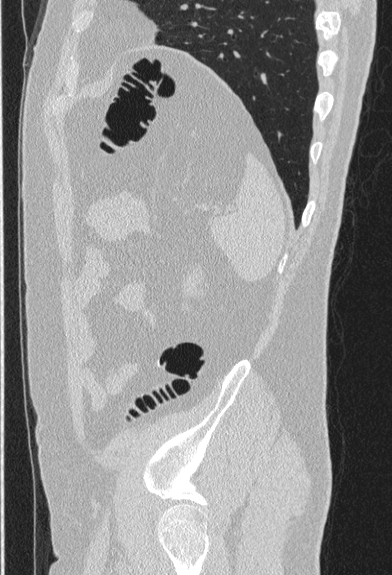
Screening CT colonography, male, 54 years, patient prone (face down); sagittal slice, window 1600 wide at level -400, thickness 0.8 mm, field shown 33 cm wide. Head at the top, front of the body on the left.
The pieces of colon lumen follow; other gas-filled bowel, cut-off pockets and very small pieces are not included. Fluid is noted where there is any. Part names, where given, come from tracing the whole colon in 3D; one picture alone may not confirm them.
In pixels: boxes by their left, top, right and bottom edges, outlines as x,y pairs in turn, points as (x, y).
The plane lies 10 cm left of the midline. Colon lumen: 6 pieces.
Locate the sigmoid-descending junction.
Sigmoid colon near the descending colon, (l=136, t=398, r=146, b=411), 0.6 cm wide; (l=143, t=395, r=155, b=408), 0.7 cm wide; (l=160, t=343, r=203, b=378), 2.4 cm wide; (l=172, t=379, r=189, b=394), 1.1 cm wide.
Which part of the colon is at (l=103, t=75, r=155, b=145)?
Splenic flexure running into the transverse colon, 2.8 cm wide.
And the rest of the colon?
Splenic flexure, outline (143,59,147,60,151,64,155,60,159,62,160,73,163,76,167,76,174,84,174,90,171,94,168,96,162,96,158,93,160,84,163,81,162,75,158,82,151,79,147,82,152,86,151,87,149,84,133,74,138,73,134,68,134,64), 1.5 cm wide.